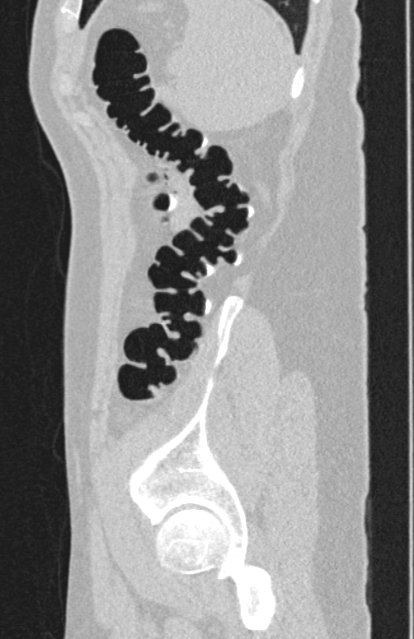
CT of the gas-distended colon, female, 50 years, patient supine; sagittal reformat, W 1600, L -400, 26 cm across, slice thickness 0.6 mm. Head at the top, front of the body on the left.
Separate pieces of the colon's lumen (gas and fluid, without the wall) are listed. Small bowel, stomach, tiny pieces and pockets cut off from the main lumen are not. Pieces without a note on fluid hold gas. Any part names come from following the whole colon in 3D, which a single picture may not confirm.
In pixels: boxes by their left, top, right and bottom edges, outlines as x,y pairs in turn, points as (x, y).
The plane lies 11 cm left of the midline. The open lumen of the colon shows in 2 places.
Descending colon near the sigmoid colon at outline (111,29,129,33,138,45,134,53,144,56,144,70,132,78,147,77,138,91,150,88,153,96,138,114,148,114,158,103,170,116,159,133,173,124,178,127,171,136,198,131,201,142,193,153,200,159,214,145,223,149,231,169,216,180,228,180,228,189,233,184,248,198,235,205,245,208,247,225,237,232,226,227,232,243,216,246,222,253,234,251,232,262,217,255,212,263,200,255,205,273,179,273,195,283,186,288,188,294,200,291,203,297,201,314,182,314,188,323,196,321,200,333,184,359,171,359,164,347,155,349,174,378,148,383,151,396,145,398,126,397,120,388,122,366,147,368,145,361,126,355,126,338,152,324,161,325,172,341,181,337,168,327,171,319,163,318,171,312,157,311,154,297,178,290,156,287,149,269,161,264,156,255,163,246,185,254,173,244,179,233,203,241,191,223,200,218,211,227,207,217,226,207,202,206,190,181,193,167,181,171,180,159,168,160,168,151,159,156,157,148,153,155,147,142,133,141,128,125,119,127,118,117,108,114,111,102,97,92,93,71,100,38): 2.6 cm wide, gas, with bright residue at its wall. Transverse colon at (l=154, t=194, r=176, b=209): 1.0 cm wide, about 35% fluid, contrast-tagged, about 520 HU, up to 6 mm deep, fluid at (l=167, t=195, r=176, b=208).